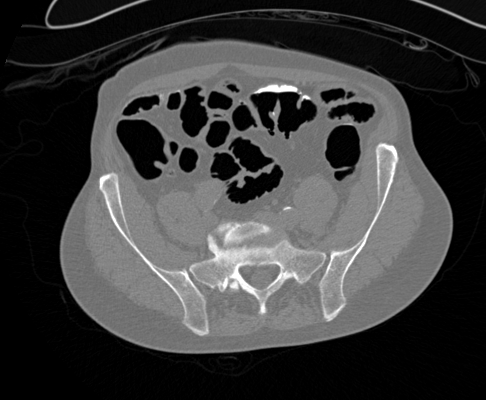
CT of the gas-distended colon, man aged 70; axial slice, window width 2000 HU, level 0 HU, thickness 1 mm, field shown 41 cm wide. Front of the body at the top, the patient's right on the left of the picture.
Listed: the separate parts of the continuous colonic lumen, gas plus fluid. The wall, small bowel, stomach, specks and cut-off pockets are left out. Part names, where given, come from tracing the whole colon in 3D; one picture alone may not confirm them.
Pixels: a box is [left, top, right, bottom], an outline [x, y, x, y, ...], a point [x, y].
Patient prone: fluid settles along the front wall.
The slice lies about 5 cm below the top of the iliac crests. The open lumen of the colon shows in 5 places.
Cecum, on the patient's right, at outline [123, 120, 145, 121, 160, 134, 163, 140, 162, 152, 166, 161, 164, 163, 155, 159, 152, 162, 160, 170, 157, 176, 145, 178, 137, 170, 132, 157, 117, 133, 118, 124]: 3.1 cm wide, filled with gas. Sigmoid colon, near the midline, at outline [242, 105, 247, 108, 250, 116, 256, 125, 255, 126, 252, 123, 241, 130, 236, 127, 233, 121, 233, 113, 239, 106]: 1.5 cm wide, gas-filled, no fluid. Sigmoid colon, on the patient's left, at outline [269, 85, 295, 87, 299, 92, 295, 102, 298, 110, 301, 108, 303, 95, 309, 97, 315, 107, 312, 118, 300, 123, 296, 129, 290, 130, 287, 138, 285, 131, 281, 131, 278, 126, 281, 112, 279, 98, 276, 98, 272, 110, 267, 112, 273, 122, 271, 130, 273, 134, 269, 132, 271, 129, 263, 124, 258, 107, 251, 98, 255, 90]: 1.9 cm wide, 20% of it is fluid, contrast-tagged, about 1140 HU, up to 9 mm deep, fluid at [254, 85, 299, 95] and [302, 95, 309, 100]. Sigmoid-descending junction, on the patient's left, at [326, 126, 359, 167]: 2.6 cm wide, filled with gas. Sigmoid-descending junction, on the patient's left, at [335, 168, 353, 179]: 0.7 cm wide, gas-filled, no fluid.